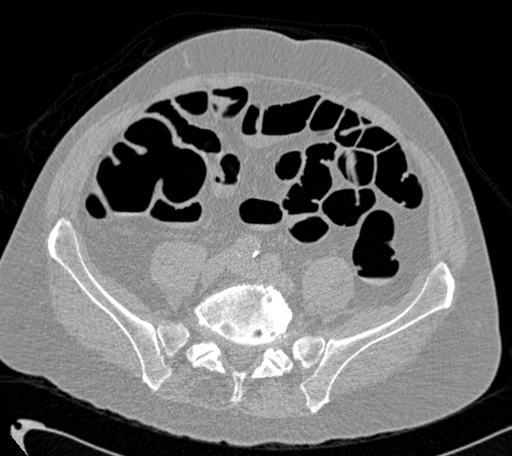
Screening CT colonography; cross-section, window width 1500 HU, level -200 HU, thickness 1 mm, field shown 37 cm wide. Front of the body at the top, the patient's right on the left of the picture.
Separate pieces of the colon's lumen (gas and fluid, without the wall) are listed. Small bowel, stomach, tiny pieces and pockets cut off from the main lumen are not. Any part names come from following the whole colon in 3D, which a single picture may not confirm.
Boxes give (left top right bottom), outlines (x y x y ...) and points (x y), in pixels.
Position: supine (lying on the back), as the fluid layers on the posterior side.
Height: about 3 cm below the top of the iliac crests. 3 separate pieces of colon lumen.
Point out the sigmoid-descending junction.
On the patient's left, (353 210 397 285), 2.4 cm wide, about 10% fluid, about 120 HU, up to 7 mm deep, fluid at (361 276 391 285).
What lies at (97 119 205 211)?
Cecum near the ascending colon, 3.5 cm wide, no fluid.
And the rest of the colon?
Ascending colon near the cecum, on the patient's right, (86 195 104 217), 1.1 cm wide, filled with gas.
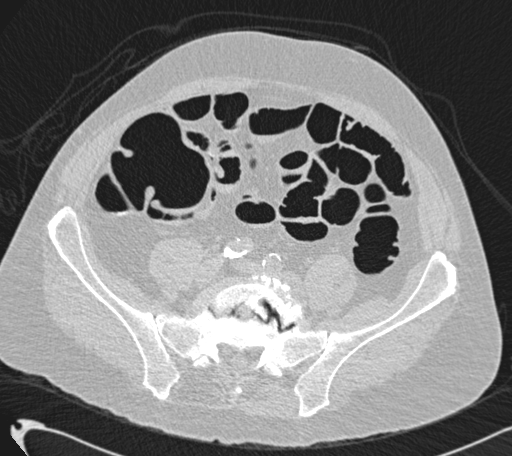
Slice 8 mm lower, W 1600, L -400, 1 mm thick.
5 separate pieces of colon lumen.
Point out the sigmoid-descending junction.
On the patient's left, (353 216 398 273), 2.5 cm wide, gas only; sigmoid colon near the descending colon, on the patient's left, (365 184 384 201), 1.2 cm wide, no fluid; on the patient's left, (367 205 388 211), 0.4 cm wide, gas-filled, no fluid.
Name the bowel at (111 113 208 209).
Cecum, 4.0 cm wide, gas-filled, no fluid.
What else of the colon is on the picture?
Upper cecum or lowest ascending colon, on the patient's right, outline (106 175 122 197 126 206 125 209 107 210 101 205 97 199 96 190 98 183 100 179), 1.6 cm wide, gas-filled, no fluid.
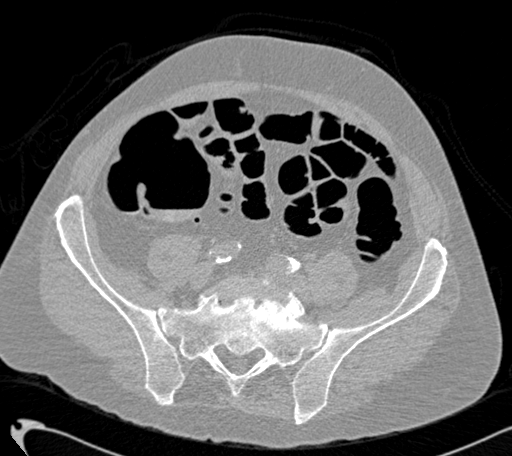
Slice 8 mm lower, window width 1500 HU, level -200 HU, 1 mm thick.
2 separate pieces of colon lumen.
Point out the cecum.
On the patient's right, (108 111 209 212), 4.5 cm wide, a little fluid, up to 4 mm deep, fluid at (185 208 195 212).
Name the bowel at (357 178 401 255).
Sigmoid colon near the descending colon, 2.6 cm wide, gas-filled, no fluid.